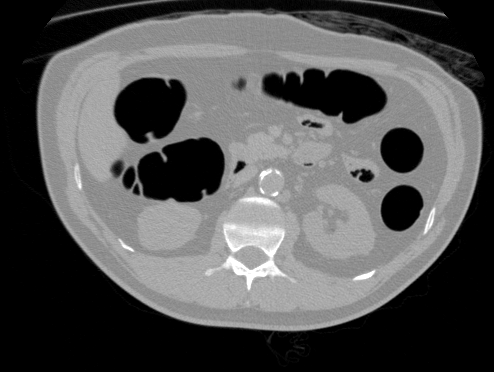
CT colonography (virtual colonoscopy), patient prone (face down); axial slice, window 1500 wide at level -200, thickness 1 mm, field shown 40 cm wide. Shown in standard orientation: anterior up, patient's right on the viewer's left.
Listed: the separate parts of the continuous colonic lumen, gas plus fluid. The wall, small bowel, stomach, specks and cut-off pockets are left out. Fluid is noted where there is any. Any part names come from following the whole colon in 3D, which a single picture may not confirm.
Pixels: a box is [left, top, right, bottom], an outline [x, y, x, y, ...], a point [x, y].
Level: about 11 cm above the iliac crests. 6 separate pieces of colon lumen.
1. Transverse colon, on the patient's right: [115, 73, 186, 142]; 4.3 cm wide; almost all gas.
2. Ascending colon, on the patient's right: [124, 168, 134, 187]; 0.8 cm wide.
3. Ascending colon, on the patient's right: [138, 138, 223, 201]; 4.1 cm wide.
4. Transverse colon, on the patient's left: outline [312, 69, 323, 72, 325, 78, 331, 72, 341, 70, 372, 79, 385, 95, 383, 106, 347, 122, 342, 110, 335, 115, 327, 114, 265, 90, 264, 80, 268, 76, 276, 75, 284, 84, 287, 75, 294, 73, 301, 85, 304, 73]; 3.4 cm wide.
5. Transverse colon, on the patient's left: [381, 128, 422, 171]; 3.2 cm wide.
6. Descending colon near the left colic (splenic) flexure, on the patient's left: [381, 186, 422, 230]; 3.0 cm wide.